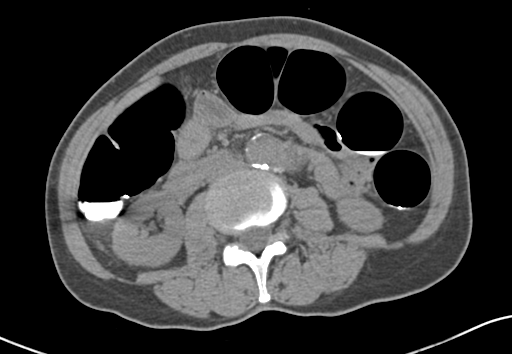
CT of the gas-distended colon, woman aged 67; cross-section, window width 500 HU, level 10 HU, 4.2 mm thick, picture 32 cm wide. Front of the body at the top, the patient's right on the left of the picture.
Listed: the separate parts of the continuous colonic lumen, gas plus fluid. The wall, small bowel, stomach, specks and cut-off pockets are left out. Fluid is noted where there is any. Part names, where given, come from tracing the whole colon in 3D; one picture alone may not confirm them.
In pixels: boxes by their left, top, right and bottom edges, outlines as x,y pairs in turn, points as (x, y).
Patient supine: fluid settles along the back wall.
Height: about 4 cm above the top of the iliac crests. Colon lumen: 6 pieces.
1. Transverse colon running into the right colic (hepatic) flexure, on the patient's right: outline (162,90,176,94,182,106,178,124,167,130,173,144,169,165,138,192,128,197,119,194,116,214,98,220,88,217,82,208,80,188,96,142,103,136,120,151,120,143,110,128,136,104); 3.2 cm wide; about 10% fluid, tagged bright, near 1640 HU, up to 14 mm deep, fluid at (l=82, t=199, r=120, b=220).
2. Transverse colon, near the midline: (l=218, t=47, r=272, b=112); 3.1 cm wide.
3. Transverse colon, near the midline: (l=270, t=48, r=285, b=73); 0.8 cm wide.
4. Transverse colon, on the patient's left: (l=279, t=51, r=343, b=113); 3.6 cm wide.
5. Transverse colon, on the patient's left: (l=338, t=94, r=401, b=155); 3.7 cm wide; fluid fills about 5%, tagged bright, near 390 HU, up to 4 mm deep, fluid at (l=356, t=149, r=382, b=155).
6. Descending colon, on the patient's left: (l=375, t=152, r=428, b=205); 3.3 cm wide.